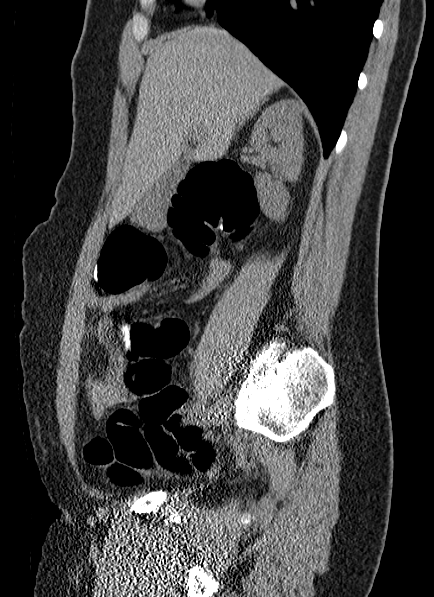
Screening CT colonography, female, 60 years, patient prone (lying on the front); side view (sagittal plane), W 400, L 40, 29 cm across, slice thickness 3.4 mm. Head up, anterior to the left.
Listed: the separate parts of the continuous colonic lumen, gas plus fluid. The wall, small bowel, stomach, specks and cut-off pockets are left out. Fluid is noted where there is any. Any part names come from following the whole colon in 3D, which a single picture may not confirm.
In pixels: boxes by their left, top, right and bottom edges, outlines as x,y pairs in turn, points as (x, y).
The plane lies 5 cm right of the midline. 4 separate pieces of colon lumen.
| Part | Place | Width | Content |
| --- | --- | --- | --- |
| transverse colon | (l=94, t=227, r=165, b=292) | 3.2 cm | a little fluid, contrast-tagged, about 510 HU, up to 3 mm deep, fluid at (l=94, t=268, r=98, b=279) |
| cecum | (l=132, t=328, r=145, b=342) | 0.5 cm | gas |
| cecum | (l=140, t=360, r=166, b=391) | 1.6 cm | gas |
| right colic (hepatic) flexure | outline (224,160,231,161,250,177,258,211,246,217,251,222,242,233,235,226,228,230,221,228,222,214,215,225,203,219,201,223,213,235,212,241,200,240,204,252,192,251,176,234,181,229,170,225,169,211,176,209,173,197,184,197,179,186,197,166) | 3.5 cm | gas |